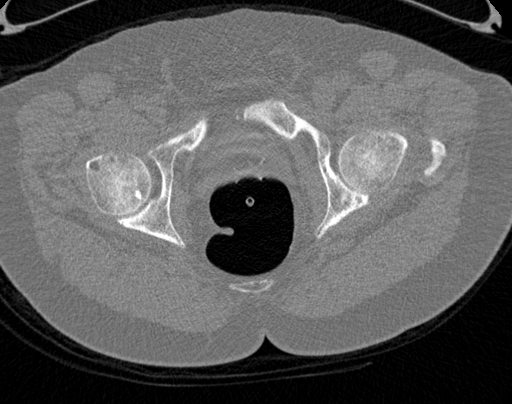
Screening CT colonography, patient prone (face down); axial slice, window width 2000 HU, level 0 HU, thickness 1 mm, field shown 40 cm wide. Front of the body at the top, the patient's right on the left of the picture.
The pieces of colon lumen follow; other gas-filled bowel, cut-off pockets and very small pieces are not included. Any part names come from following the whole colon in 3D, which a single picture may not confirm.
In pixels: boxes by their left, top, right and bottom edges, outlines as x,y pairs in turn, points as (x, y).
Height: about 16 cm below the iliac crests. One piece of colon lumen.
| Part | Side | Place | Width | Content |
| --- | --- | --- | --- | --- |
| rectum | across the midline | (l=206, t=178, r=293, b=274) | 5.0 cm | gas only |